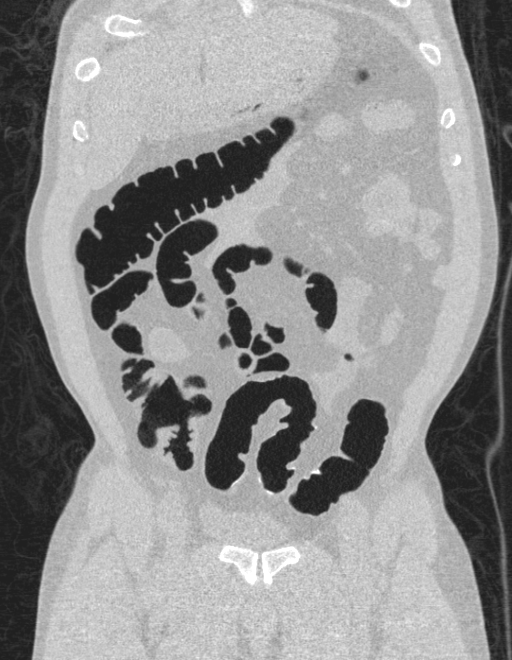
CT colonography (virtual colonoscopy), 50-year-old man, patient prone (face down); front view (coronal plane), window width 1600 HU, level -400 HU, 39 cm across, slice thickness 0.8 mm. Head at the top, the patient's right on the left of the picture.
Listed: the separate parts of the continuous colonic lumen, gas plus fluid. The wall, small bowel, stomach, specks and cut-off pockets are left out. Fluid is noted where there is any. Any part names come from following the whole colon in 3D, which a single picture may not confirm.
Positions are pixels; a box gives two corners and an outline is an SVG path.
The open lumen of the colon shows in 5 places.
1. Transverse colon, on the patient's right: outline M279 118L291 122V132L261 176L242 191L231 184V196L222 194L213 207L206 196L201 211L190 203L194 213L184 220L174 208L179 222L166 231L154 221L161 236L145 233L152 241L149 254L135 253V261L128 260L107 283H90V292L78 244L86 229L102 239L95 215L105 206L114 210L119 190L131 183L138 187L141 176L160 168H171L178 178L179 161L189 160L196 170L203 154L212 153L223 168L222 147L245 146L248 136L260 144L256 134L275 136L271 125Z; 3.3 cm wide.
2. Cecum, on the patient's right: outline M133 359L135 361V364L143 360L150 361L153 365L149 366L143 371H140V377L135 382L138 386L140 384L143 385L144 383V386H140L139 387L141 389H139L137 392L139 394L131 399L129 397L133 394L134 390L137 389V385L133 384L131 386L124 388V385L126 384L123 380L125 375L131 373L134 366L128 365L124 368L123 367L126 362Z; 0.8 cm wide.
3. Cecum, on the patient's right: outline M170 377L183 400L193 404V399L200 396L210 402L208 411L203 413L191 409L185 419L189 432L185 446L192 455L191 464L185 469L177 465L172 451L165 449L171 445L172 439L178 437L181 428L179 423H165L163 426L157 424L152 430L153 441L150 446L143 444L139 436L142 433L139 427L145 419L143 415L146 414L144 410L148 404L145 403L146 399L155 386V389L159 388Z; 2.7 cm wide.
4. Sigmoid colon, across the midline: outline M283 376L305 382L315 406L309 421L312 429L299 441L296 456L284 465L286 470H292L284 487L276 491L267 488L258 468L262 444L289 427L288 421L280 420L293 407L283 397L271 401L250 425L247 451L236 454L243 463L237 478L226 488L211 484L206 474V457L228 399L248 382L265 383Z; 2.6 cm wide; gas, with bright residue at its wall.
5. Sigmoid colon, on the patient's left: outline M361 400L382 406L386 421L387 432L376 461L366 469L367 473L356 487L339 493L325 510L318 514L302 512L291 501L301 481H308L312 474L321 475L322 464L331 457L354 462L341 447L351 422L348 415Z; 3.0 cm wide.